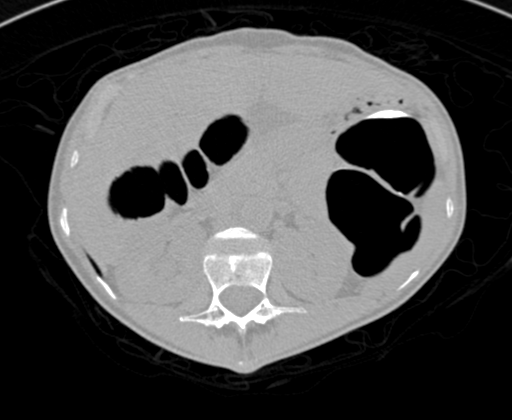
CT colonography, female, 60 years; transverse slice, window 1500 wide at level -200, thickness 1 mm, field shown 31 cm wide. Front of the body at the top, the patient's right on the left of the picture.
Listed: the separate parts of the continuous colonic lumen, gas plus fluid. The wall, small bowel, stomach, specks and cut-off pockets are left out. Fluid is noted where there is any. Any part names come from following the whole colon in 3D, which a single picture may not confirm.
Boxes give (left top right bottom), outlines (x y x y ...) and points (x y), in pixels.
Patient prone (face down): fluid settles along the front wall.
The slice lies about 11 cm above the top of the iliac crests. The open lumen of the colon shows in 5 places.
Hepatic flexure, on the patient's right, at (110 162 186 217): 2.8 cm wide. Hepatic flexure, on the patient's right, at (183 150 207 187): 1.2 cm wide. Transverse colon near the hepatic flexure, near the midline, at (200 116 246 164): 2.2 cm wide. Descending colon near the left colic (splenic) flexure, on the patient's left, at outline (340 170 363 173 411 205 412 210 399 223 401 232 415 216 419 219 418 234 410 248 400 251 380 271 370 275 355 270 352 259 356 246 329 215 327 186 331 176): 3.7 cm wide. Left colic (splenic) flexure running into the transverse colon, on the patient's left, at outline (385 110 408 115 423 131 434 171 419 195 416 195 421 183 404 193 373 168 349 162 336 149 339 137 348 129): 3.8 cm wide, fluid fills about 5%, contrast-tagged, about 1160 HU, up to 6 mm deep, fluid at (366 110 408 119).